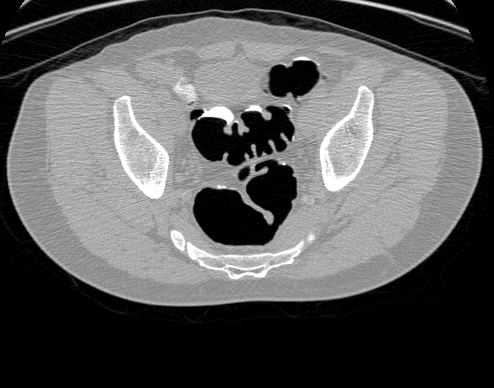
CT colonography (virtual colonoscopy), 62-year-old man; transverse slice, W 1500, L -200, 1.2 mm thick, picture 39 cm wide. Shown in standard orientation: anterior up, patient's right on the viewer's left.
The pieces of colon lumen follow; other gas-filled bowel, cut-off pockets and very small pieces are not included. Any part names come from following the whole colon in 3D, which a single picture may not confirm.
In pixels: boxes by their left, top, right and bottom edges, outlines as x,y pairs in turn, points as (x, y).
Patient prone: fluid settles along the anterior wall.
Height: about 11 cm below the top of the iliac crests. The open lumen of the colon shows in 3 places.
1. Colon, across the midline: outline (216,106,225,107,229,118,232,114,237,134,241,137,250,131,241,115,256,112,268,121,273,115,267,109,269,106,288,109,283,111,293,132,290,139,283,131,278,134,285,144,281,150,277,150,275,142,269,138,270,153,262,150,259,156,256,144,252,142,249,147,253,156,245,151,244,159,238,164,229,163,227,151,223,152,221,159,208,159,198,149,192,135,201,116,191,118,191,112,201,110,203,114); 3.2 cm wide; 10% of it is fluid, tagged (1230 HU), up to 14 mm deep, fluid at (l=201, t=106, r=234, b=123).
2. Colon, across the midline: outline (269,160,290,167,296,193,272,237,262,244,226,244,214,240,194,214,197,194,205,188,235,191,270,226,274,222,273,213,255,203,246,188,253,178,269,170,267,165,256,170,256,165); 3.8 cm wide; gas-filled; some tagged residue lies along the wall.
3. Colon, on the patient's left: (l=270, t=57, r=318, b=96); 2.3 cm wide; gas only.
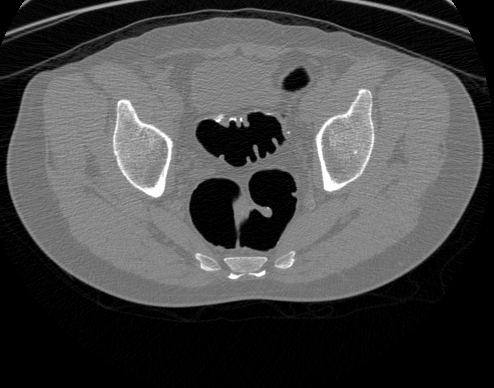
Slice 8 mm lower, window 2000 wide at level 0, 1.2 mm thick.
The open lumen of the colon shows in 4 places.
1. Colon, on the patient's right: (l=190, t=179, r=238, b=248); 3.2 cm wide; gas only.
2. Colon, near the midline: outline (257,112,274,117,284,139,279,143,272,136,270,140,275,149,272,152,266,150,262,157,254,143,251,148,256,158,253,161,246,155,245,163,233,165,225,159,223,153,217,156,208,151,196,135,204,117,222,115,226,120,236,118,234,124,238,129,242,124,247,128,250,125,248,115); 2.8 cm wide; about 5% fluid, tagged bright, near 350 HU, fluid at (l=207, t=115, r=230, b=126).
3. Colon, near the midline: (l=240, t=170, r=296, b=250); 2.8 cm wide; gas-filled, no fluid.
4. Colon, on the patient's left: outline (297,69,302,69,300,70,305,73,308,81,298,89,286,89,283,83,286,78,291,74,290,73,294,72); 1.3 cm wide; no fluid.
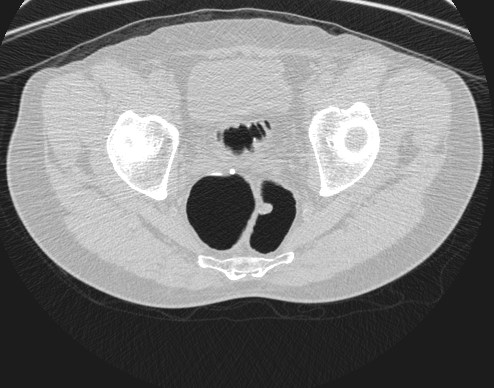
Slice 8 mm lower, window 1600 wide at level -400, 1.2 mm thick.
3 separate pieces of colon lumen.
1. Colon, near the midline: (l=187, t=170, r=254, b=249); 4.9 cm wide; about 5% fluid, near 160 HU, up to 6 mm deep, fluid at (l=207, t=170, r=236, b=177).
2. Colon, near the midline: outline (252,125,255,126,258,130,260,136,252,136,249,147,244,145,241,149,233,149,232,146,225,143,224,133,228,131,230,128,238,129,240,126,243,126,249,131); 1.5 cm wide; gas only.
3. Colon, near the midline: outline (265,181,289,191,294,200,295,212,279,244,273,250,261,252,251,246,250,240,258,216,269,214,273,210,273,204,264,201,262,189); 2.4 cm wide; gas only.